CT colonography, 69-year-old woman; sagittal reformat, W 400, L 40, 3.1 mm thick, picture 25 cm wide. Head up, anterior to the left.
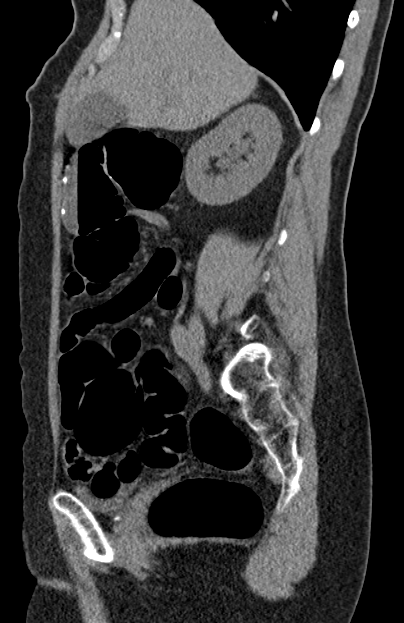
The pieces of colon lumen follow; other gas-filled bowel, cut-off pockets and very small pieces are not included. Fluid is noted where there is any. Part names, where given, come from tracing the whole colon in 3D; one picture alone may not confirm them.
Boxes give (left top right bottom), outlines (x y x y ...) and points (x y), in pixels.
The fluid lies against the front wall of the bowel, so the patient is prone (lying on the front).
The plane lies 4 cm right of the midline. Colon lumen: 7 pieces.
1. Transverse colon: outline (88 145 100 152 101 160 96 163 115 191 111 196 121 200 123 214 114 216 112 222 128 217 137 233 135 250 130 259 124 258 125 268 106 280 91 279 78 268 78 238 67 231 58 202 68 170 66 160); 3.3 cm wide; fluid fills about 20%, not tagged, about 20 HU, up to 16 mm deep, fluid at (58 154 83 237).
2. Cecum: (75 345 110 379); 1.7 cm wide.
3. Cecum: (76 371 141 453); 3.7 cm wide.
4. Transverse colon: (106 130 180 208); 3.7 cm wide.
5. Sigmoid colon: outline (150 353 156 353 163 359 164 364 160 369 172 377 183 393 179 410 162 411 159 414 163 420 179 417 182 422 183 448 164 442 156 444 166 457 175 459 168 466 148 465 142 456 146 441 167 436 171 430 167 425 153 433 146 429 147 402 159 394 158 390 147 390 145 387 142 366); 1.6 cm wide.
6. Rectum: (152 481 259 536); 3.3 cm wide.
7. Sigmoid colon: (193 409 248 467); 2.7 cm wide.